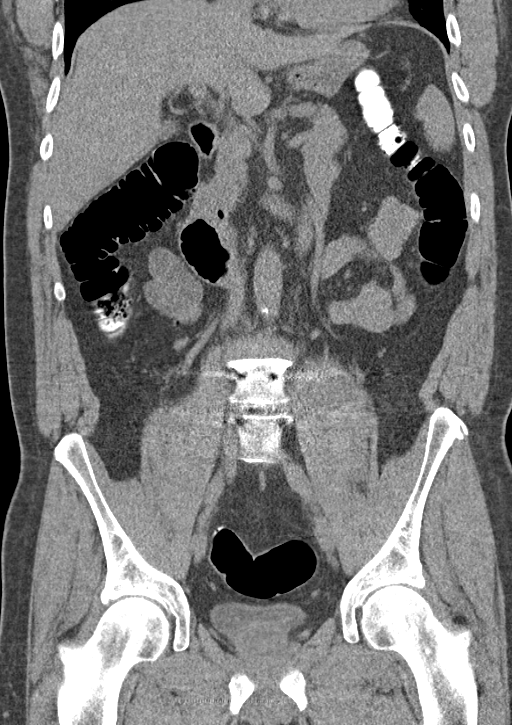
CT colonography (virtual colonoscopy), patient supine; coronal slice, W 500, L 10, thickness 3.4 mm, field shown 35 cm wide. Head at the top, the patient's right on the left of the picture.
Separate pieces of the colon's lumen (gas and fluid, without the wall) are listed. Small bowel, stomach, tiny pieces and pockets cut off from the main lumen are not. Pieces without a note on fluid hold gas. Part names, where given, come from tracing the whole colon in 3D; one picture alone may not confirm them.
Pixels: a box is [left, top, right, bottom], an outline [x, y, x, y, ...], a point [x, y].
9 separate pieces of colon lumen.
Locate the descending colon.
Descending colon running into the splenic flexure, on the patient's left, outline [364, 71, 376, 74, 377, 86, 382, 90, 382, 96, 391, 111, 391, 124, 397, 126, 403, 135, 403, 142, 392, 152, 386, 152, 382, 149, 379, 143, 379, 132, 368, 124, 365, 117, 365, 106, 360, 100, 362, 92, 356, 84, 357, 78], 1.7 cm wide, filled with fluid, tagged (940 HU); on the patient's left, [393, 144, 415, 164], 0.9 cm wide, gas-filled; some tagged residue lies along the wall; on the patient's left, [410, 159, 431, 178], 0.6 cm wide; on the patient's left, [416, 166, 466, 266], 2.6 cm wide; on the patient's left, [423, 263, 445, 280], 0.9 cm wide.
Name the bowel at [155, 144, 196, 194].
Hepatic flexure, 2.8 cm wide.
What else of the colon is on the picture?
Ascending colon near the hepatic flexure, on the patient's right, outline [146, 167, 180, 203, 173, 210, 167, 205, 163, 219, 155, 216, 157, 229, 138, 223, 140, 238, 127, 234, 121, 241, 116, 234, 109, 238, 114, 250, 98, 248, 106, 254, 95, 259, 116, 261, 109, 272, 122, 269, 125, 277, 116, 289, 88, 299, 82, 284, 92, 280, 78, 279, 72, 267, 80, 263, 68, 260, 62, 235, 94, 202, 114, 188, 122, 191, 120, 181, 127, 183, 132, 172, 149, 181], 3.0 cm wide.
Ascending colon, on the patient's right, [93, 299, 128, 330], 1.7 cm wide, part gas, part fluid.
Sigmoid colon, near the midline, outline [223, 531, 230, 532, 237, 539, 252, 563, 279, 546, 302, 544, 312, 553, 313, 570, 310, 576, 286, 591, 264, 596, 241, 592, 228, 582, 228, 572, 220, 570, 212, 557, 216, 538], 2.9 cm wide.